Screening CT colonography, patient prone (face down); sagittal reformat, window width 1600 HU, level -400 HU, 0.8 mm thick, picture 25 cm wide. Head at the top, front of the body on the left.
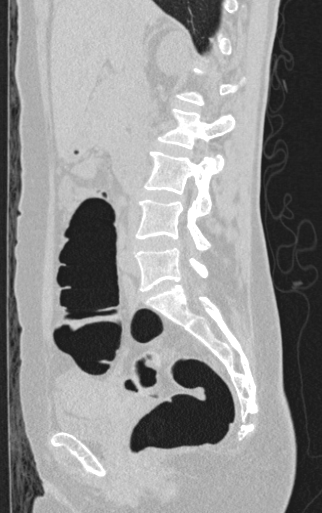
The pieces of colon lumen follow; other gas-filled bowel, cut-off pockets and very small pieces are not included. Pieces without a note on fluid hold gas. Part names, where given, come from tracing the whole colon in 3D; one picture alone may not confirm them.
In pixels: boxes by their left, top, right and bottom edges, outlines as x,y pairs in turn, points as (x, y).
The plane lies 1 cm right of the midline. The open lumen of the colon shows in 5 places.
1. Transverse colon: (l=54, t=322, r=120, b=374); 2.9 cm wide.
2. Transverse colon: (l=57, t=199, r=118, b=318); 3.9 cm wide.
3. Sigmoid colon: (l=131, t=309, r=162, b=342); 2.2 cm wide.
4. Rectum near the sigmoid colon: outline (188,359,203,362,226,385,233,403,233,419,226,432,213,443,147,445,132,450,135,427,158,405,171,402,179,394,206,399,203,386,186,387,174,378,176,362); 3.7 cm wide.
5. Sigmoid colon: outline (141,360,146,368,155,371,155,382,151,385,145,386,141,383,140,374,138,372,137,367,138,361); 1.1 cm wide.